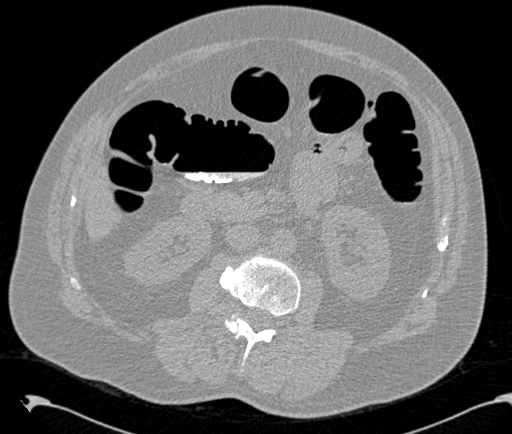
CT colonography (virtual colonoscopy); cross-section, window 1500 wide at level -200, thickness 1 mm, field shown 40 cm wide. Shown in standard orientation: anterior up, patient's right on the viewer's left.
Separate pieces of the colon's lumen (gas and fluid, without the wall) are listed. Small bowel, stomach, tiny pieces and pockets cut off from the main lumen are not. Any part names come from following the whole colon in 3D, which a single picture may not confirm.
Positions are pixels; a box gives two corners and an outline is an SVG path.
Patient supine (lying on the back): fluid settles along the posterior wall.
The slice lies about 6 cm above the top of the iliac crests. Colon lumen: 6 pieces.
| Part | Side | Place | Width | Content |
| --- | --- | --- | --- | --- |
| hepatic flexure | on the patient's right | x1=109 y1=158 x2=151 y2=190 | 1.9 cm | filled with gas |
| transverse colon near the hepatic flexure | on the patient's right | outline M150 101L180 108L188 125L193 115H201L205 121L211 119L213 125L221 121L224 127L230 120L235 126L240 121L248 126V134L260 135L271 145L272 161L259 176L218 183L187 178L175 169L178 152L168 161H159L152 133L147 135L150 148L145 152L150 165L112 147L110 138L117 122L136 106Z | 4.5 cm | fluid fills about 10%, contrast-tagged, about 760 HU, up to 10 mm deep, fluid at x1=182 y1=171 x2=263 y2=183 |
| hepatic flexure | on the patient's right | x1=115 y1=190 x2=142 y2=211 | 1.4 cm | gas only |
| transverse colon | near the midline | x1=231 y1=68 x2=288 y2=121 | 3.4 cm | no fluid |
| transverse colon | on the patient's left | x1=309 y1=75 x2=364 y2=132 | 3.4 cm | gas only |
| descending colon | on the patient's left | x1=364 y1=92 x2=421 y2=200 | 3.1 cm | gas only |
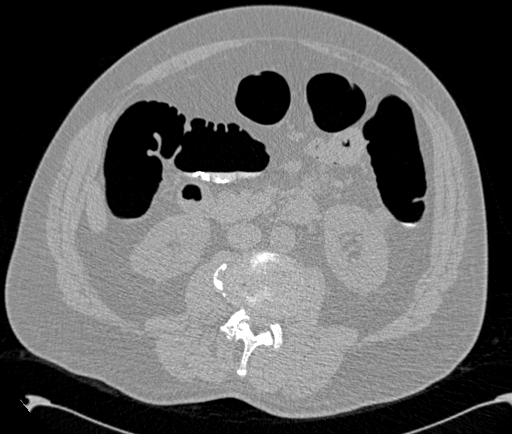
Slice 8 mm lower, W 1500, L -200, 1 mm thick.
The open lumen of the colon shows in 4 places.
| Part | Side | Place | Width | Content |
| --- | --- | --- | --- | --- |
| transverse colon running into the hepatic flexure | on the patient's right | outline M142 101L175 108L176 115L184 117L183 135L192 130L193 119L204 120L206 128L212 123L214 132L219 124L226 133L228 125L235 124L239 132L243 130L263 145L268 161L256 176L237 177L224 183L204 180L189 176L176 166L181 144L169 157L163 156L162 137L154 131L156 149L148 148L145 153L160 161L161 179L143 213L128 218L116 215L106 195L104 163L108 141L124 112Z | 4.2 cm | about 5% fluid, contrast-tagged, about 360 HU, up to 11 mm deep, fluid at x1=184 y1=170 x2=260 y2=183 |
| transverse colon | near the midline | x1=236 y1=71 x2=289 y2=123 | 3.7 cm | filled with gas |
| transverse colon | on the patient's left | x1=307 y1=73 x2=365 y2=131 | 3.7 cm | filled with gas |
| descending colon | on the patient's left | x1=363 y1=96 x2=425 y2=226 | 3.8 cm | a little fluid, tagged (290 HU), up to 5 mm deep, fluid at x1=401 y1=221 x2=416 y2=226 |
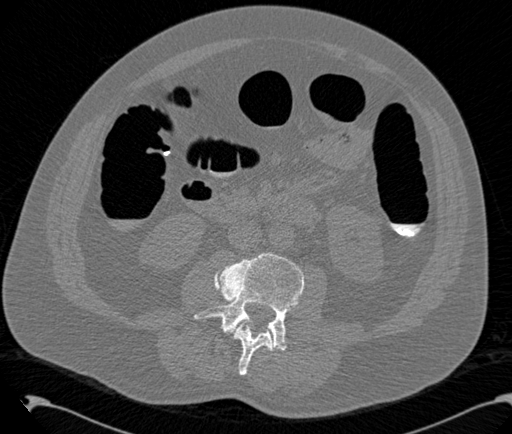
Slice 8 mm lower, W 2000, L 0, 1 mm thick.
The open lumen of the colon shows in 6 places.
| Part | Side | Place | Width | Content |
| --- | --- | --- | --- | --- |
| transverse colon running into the hepatic flexure | on the patient's right | x1=101 y1=105 x2=170 y2=230 | 4.6 cm | fluid fills about 5%, near 100 HU, up to 10 mm deep, fluid at x1=109 y1=218 x2=144 y2=230 |
| cecum | on the patient's right | x1=174 y1=88 x2=190 y2=106 | 1.2 cm | gas only |
| transverse colon | on the patient's right | outline M208 140L222 141L236 147L253 150L257 154L258 160L251 166H242L240 153L237 150L234 172L228 176L212 175L202 168L200 155L196 165H193L187 158L192 145L201 141L205 143Z | 2.6 cm | 10% of it is fluid, tagged (280 HU), up to 7 mm deep, fluid at x1=204 y1=168 x2=234 y2=176 |
| transverse colon | near the midline | x1=239 y1=71 x2=291 y2=128 | 3.9 cm | no fluid |
| transverse colon | on the patient's left | x1=310 y1=74 x2=364 y2=121 | 3.2 cm | gas only |
| descending colon | on the patient's left | x1=373 y1=103 x2=427 y2=236 | 3.7 cm | about 5% fluid, contrast-tagged, about 880 HU, up to 12 mm deep, fluid at x1=391 y1=221 x2=422 y2=236 |